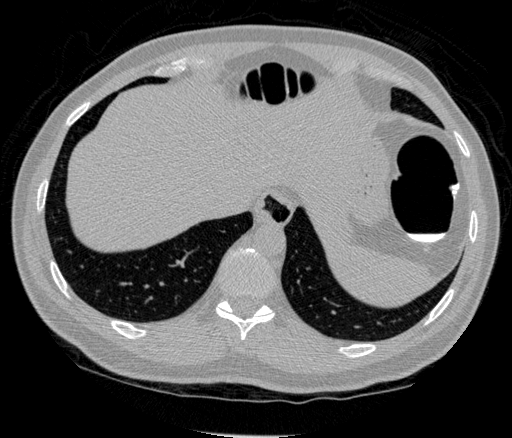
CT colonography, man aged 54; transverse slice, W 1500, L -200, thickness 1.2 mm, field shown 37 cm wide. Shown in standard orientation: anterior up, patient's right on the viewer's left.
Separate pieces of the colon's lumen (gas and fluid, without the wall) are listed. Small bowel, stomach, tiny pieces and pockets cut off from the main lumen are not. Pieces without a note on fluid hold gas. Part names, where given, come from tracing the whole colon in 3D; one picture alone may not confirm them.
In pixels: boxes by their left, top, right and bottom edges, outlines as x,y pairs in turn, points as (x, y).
The fluid lies against the posterior wall of the bowel, so the patient is supine.
Height: about 18 cm above the top of the iliac crests. The open lumen of the colon shows in 4 places.
| Part | Side | Place | Width | Content |
| --- | --- | --- | --- | --- |
| transverse colon | near the midline | (l=247, t=63, r=285, b=103) | 1.7 cm | gas |
| transverse colon | on the patient's left | (l=287, t=69, r=297, b=96) | 0.6 cm | gas |
| transverse colon | on the patient's left | (l=300, t=73, r=313, b=91) | 0.9 cm | gas |
| splenic flexure | on the patient's left | (l=391, t=136, r=456, b=241) | 4.2 cm | 5% of it is fluid, contrast-tagged, about 1260 HU, up to 7 mm deep, fluid at (l=407, t=232, r=444, b=241) |
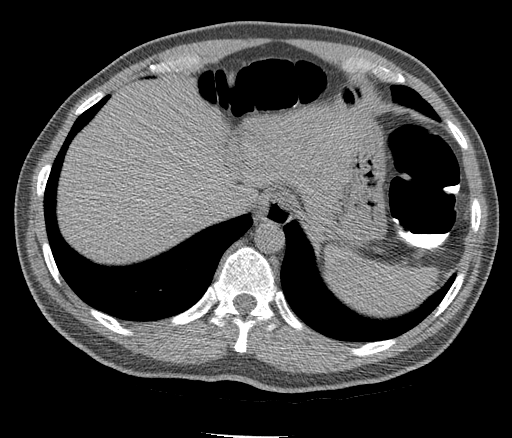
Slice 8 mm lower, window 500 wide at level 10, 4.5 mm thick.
The open lumen of the colon shows in 5 places.
| Part | Side | Place | Width | Content |
| --- | --- | --- | --- | --- |
| transverse colon | on the patient's right | (l=200, t=73, r=214, b=99) | 0.8 cm | gas |
| transverse colon | near the midline | (l=216, t=71, r=226, b=106) | 0.6 cm | gas |
| transverse colon | near the midline | (l=231, t=60, r=324, b=115) | 3.4 cm | gas |
| splenic flexure | on the patient's left | (l=390, t=137, r=459, b=247) | 3.5 cm | about 10% fluid, tagged (1180 HU), up to 12 mm deep, fluid at (l=407, t=231, r=447, b=247) |
| splenic flexure running into the transverse colon | on the patient's left | outline (411,127,421,129,423,130,423,132,397,150,393,149,391,145,392,135,397,130) | 1.2 cm | gas |
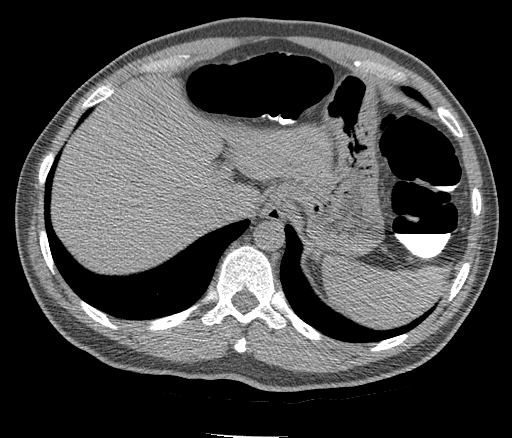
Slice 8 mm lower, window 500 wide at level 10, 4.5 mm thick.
Colon lumen: 3 pieces.
| Part | Side | Place | Width | Content |
| --- | --- | --- | --- | --- |
| transverse colon | across the midline | (l=189, t=54, r=331, b=118) | 4.2 cm | gas, with bright residue at its wall |
| splenic flexure running into the transverse colon | on the patient's left | (l=381, t=117, r=460, b=184) | 3.9 cm | gas, with bright residue at its wall |
| splenic flexure | on the patient's left | (l=393, t=183, r=456, b=257) | 2.5 cm | 30% of it is fluid, tagged bright, near 1120 HU, up to 19 mm deep, fluid at (l=396, t=231, r=449, b=257) |